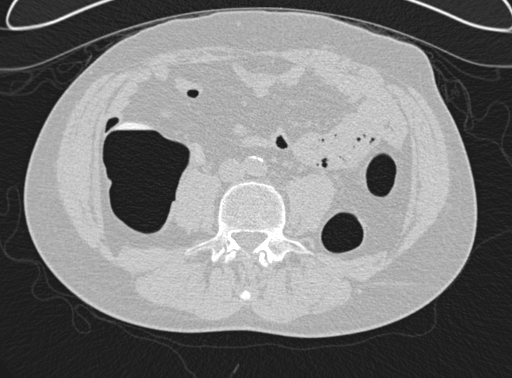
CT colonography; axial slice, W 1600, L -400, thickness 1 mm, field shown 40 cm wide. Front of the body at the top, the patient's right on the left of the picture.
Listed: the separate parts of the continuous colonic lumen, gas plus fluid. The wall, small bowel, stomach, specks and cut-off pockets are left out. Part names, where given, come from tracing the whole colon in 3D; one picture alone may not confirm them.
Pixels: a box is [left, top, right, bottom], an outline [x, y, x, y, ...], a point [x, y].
The fluid lies against the front wall of the bowel, so the patient is prone.
Level: at the iliac crests. Colon lumen: 3 pieces.
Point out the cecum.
On the patient's right, [103, 123, 188, 232], 5.5 cm wide, about 5% fluid, tagged bright, near 300 HU, up to 6 mm deep, fluid at [116, 123, 150, 130].
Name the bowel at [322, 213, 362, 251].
Descending colon near the sigmoid colon, 2.8 cm wide, no fluid.
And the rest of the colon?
Sigmoid-descending junction, on the patient's left, [367, 154, 395, 195], 2.2 cm wide, gas only.